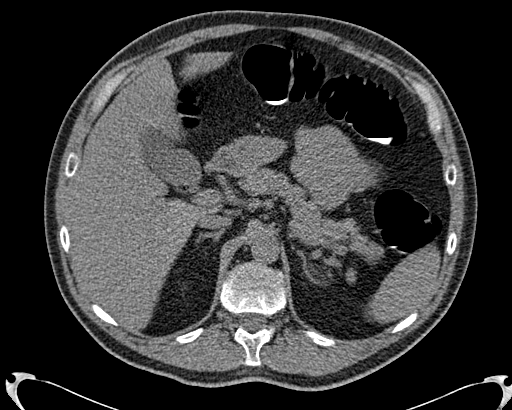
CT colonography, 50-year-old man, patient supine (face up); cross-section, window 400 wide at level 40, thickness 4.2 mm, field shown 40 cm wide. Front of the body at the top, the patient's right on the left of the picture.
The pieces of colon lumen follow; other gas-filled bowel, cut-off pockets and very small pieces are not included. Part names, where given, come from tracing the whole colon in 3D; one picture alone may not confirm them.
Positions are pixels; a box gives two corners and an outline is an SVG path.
Level: about 17 cm above the iliac crests. Colon lumen: 5 pieces.
Transverse colon, near the midline, at x1=243 y1=46 x2=287 y2=104: 3.2 cm wide, fluid fills about 5%, tagged (690 HU), up to 5 mm deep, fluid at x1=267 y1=98 x2=284 y2=104. Transverse colon, on the patient's left, at outline M305 56L310 57L312 60L310 72L312 74H316L318 72L319 74L317 85L313 92L307 95L310 85L307 84L303 89L302 96L297 99H292L291 93L297 79L295 61L298 62L300 58L303 59Z: 1.2 cm wide, filled with gas. Transverse colon, on the patient's left, at x1=320 y1=82 x2=333 y2=98: 0.6 cm wide, filled with gas. Transverse colon near the splenic flexure, on the patient's left, at outline M354 78L364 87L368 84L373 85L376 90L380 87L381 91L386 93V99L395 103L401 119L392 134L368 136L358 130L352 120H347L350 111L348 107L341 117L334 116L328 110L327 103L335 95L339 84Z: 3.3 cm wide, gas-filled; some tagged residue lies along the wall. Descending colon, on the patient's left, at x1=376 y1=191 x2=432 y2=250: 3.1 cm wide, no fluid.